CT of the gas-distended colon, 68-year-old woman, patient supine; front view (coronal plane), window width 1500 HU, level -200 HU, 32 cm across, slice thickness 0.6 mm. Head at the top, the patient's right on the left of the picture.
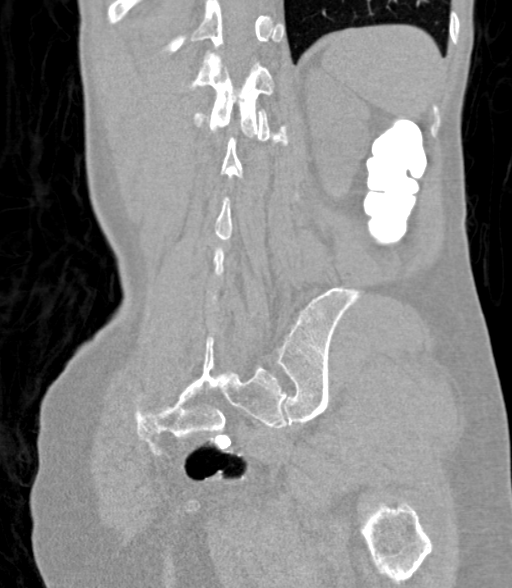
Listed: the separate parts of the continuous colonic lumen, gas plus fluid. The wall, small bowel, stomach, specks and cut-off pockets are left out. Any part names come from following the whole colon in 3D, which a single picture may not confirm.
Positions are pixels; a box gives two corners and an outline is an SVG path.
Colon lumen: 2 pieces.
1. Rectosigmoid region: outline M217 436H226L230 441L229 445L218 451L220 453L233 452L239 453L241 456L240 461L243 464L241 465V472L237 477H225L219 468L203 478L189 476L186 469L189 457L198 448L206 447L210 439Z; 1.8 cm wide; about 15% fluid, tagged bright, near 1260 HU, fluid at x1=203 y1=436 x2=230 y2=451.
2. Descending colon, on the patient's left: x1=365 y1=119 x2=425 y2=242; 2.6 cm wide; fluid-filled, almost no gas, tagged (1080 HU).